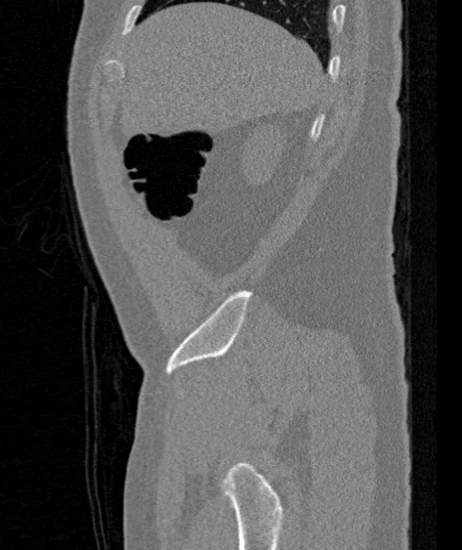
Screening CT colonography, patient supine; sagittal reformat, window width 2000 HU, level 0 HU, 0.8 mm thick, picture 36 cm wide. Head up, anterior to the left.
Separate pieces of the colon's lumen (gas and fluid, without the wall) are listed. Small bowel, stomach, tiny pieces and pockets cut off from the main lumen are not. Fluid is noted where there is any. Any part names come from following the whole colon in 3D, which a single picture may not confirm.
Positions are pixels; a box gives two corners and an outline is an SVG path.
The plane lies 10 cm right of the midline. The open lumen of the colon shows in one place.
1. Hepatic flexure running into the ascending colon: x1=124 y1=132 x2=211 y2=219; 4.4 cm wide.